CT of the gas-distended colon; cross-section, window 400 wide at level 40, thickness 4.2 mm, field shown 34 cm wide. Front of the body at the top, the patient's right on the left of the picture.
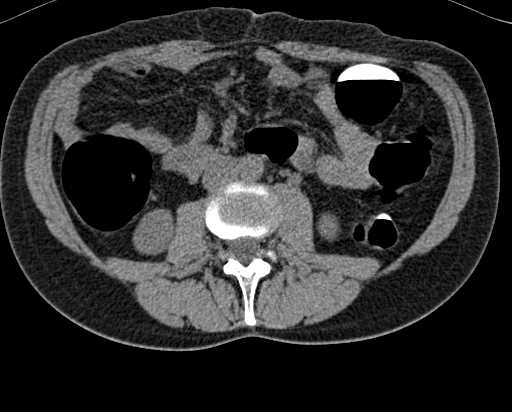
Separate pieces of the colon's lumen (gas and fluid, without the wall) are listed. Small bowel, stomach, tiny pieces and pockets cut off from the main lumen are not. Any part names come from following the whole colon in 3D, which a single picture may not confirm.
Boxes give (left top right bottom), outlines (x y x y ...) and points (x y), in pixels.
The fluid lies against the front wall of the bowel, so the patient is prone (face down).
The slice lies about 4 cm above the top of the iliac crests. Colon lumen: 4 pieces.
| Part | Side | Place | Width | Content |
| --- | --- | --- | --- | --- |
| ascending colon | on the patient's right | (64 139 148 229) | 4.0 cm | filled with gas |
| transverse colon | on the patient's left | (338 65 399 121) | 3.4 cm | about 30% fluid, contrast-tagged, about 880 HU, up to 13 mm deep, fluid at (338 65 398 83) |
| transverse colon | on the patient's left | (370 145 428 183) | 2.5 cm | filled with gas |
| descending colon | on the patient's left | (373 221 395 246) | 1.3 cm | gas-filled, no fluid |